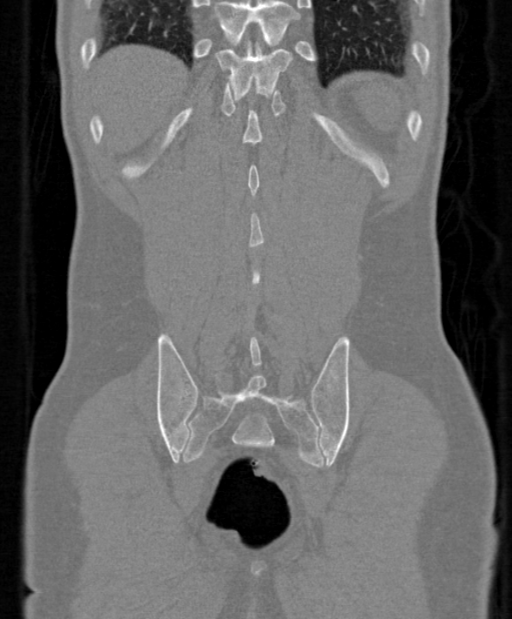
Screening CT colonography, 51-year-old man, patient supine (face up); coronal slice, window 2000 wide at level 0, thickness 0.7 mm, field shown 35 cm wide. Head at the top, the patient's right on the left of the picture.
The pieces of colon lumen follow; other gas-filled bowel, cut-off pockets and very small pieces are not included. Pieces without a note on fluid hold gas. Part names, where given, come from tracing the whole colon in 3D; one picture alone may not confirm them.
Pixels: a box is [left, top, right, bottom], an outline [x, y, x, y, ...], a point [x, y].
The open lumen of the colon shows in one place.
1. Rectum, near the midline: outline [243, 459, 248, 459, 255, 477, 276, 485, 288, 512, 287, 525, 279, 535, 257, 546, 244, 542, 236, 529, 223, 528, 207, 517, 225, 471]; 4.0 cm wide.